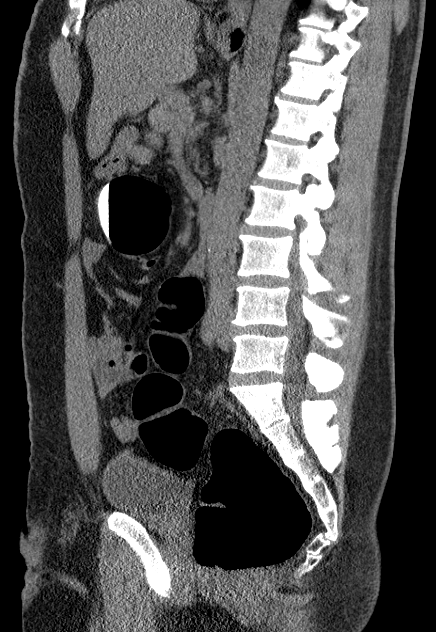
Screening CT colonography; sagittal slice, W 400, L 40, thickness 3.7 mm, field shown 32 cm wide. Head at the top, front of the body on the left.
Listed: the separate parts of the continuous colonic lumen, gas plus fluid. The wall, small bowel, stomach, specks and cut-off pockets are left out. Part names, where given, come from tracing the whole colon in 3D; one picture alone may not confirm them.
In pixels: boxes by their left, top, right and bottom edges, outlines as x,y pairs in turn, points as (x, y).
Patient prone (face down): fluid settles along the anterior wall.
The plane lies in the midline. The open lumen of the colon shows in 6 places.
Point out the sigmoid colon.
(l=133, t=374, r=180, b=418), 2.5 cm wide, no fluid; sigmoid colon near the rectum, (l=141, t=411, r=205, b=468), 3.7 cm wide, no fluid; (l=150, t=337, r=187, b=371), 2.1 cm wide, no fluid; (l=158, t=278, r=202, b=329), 2.1 cm wide, gas only.
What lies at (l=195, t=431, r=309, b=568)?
Rectum, 5.8 cm wide, filled with gas.
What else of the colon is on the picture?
Transverse colon, (l=99, t=177, r=167, b=253), 4.3 cm wide, fluid fills about 15%, tagged (600 HU), up to 11 mm deep, fluid at (l=99, t=184, r=113, b=241).